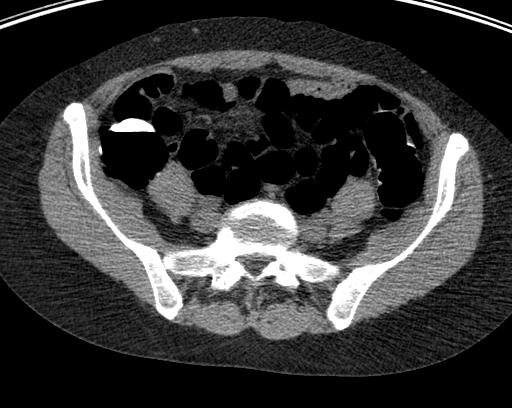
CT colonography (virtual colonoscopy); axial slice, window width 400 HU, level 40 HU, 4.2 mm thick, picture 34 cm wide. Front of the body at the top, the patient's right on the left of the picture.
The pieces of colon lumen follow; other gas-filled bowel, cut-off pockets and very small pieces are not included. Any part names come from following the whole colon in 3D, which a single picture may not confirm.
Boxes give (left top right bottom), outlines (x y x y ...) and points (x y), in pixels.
Position: prone (lying on the front), as the fluid layers on the front side.
Height: about 4 cm below the top of the iliac crests. Colon lumen: 2 pieces.
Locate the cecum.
On the patient's right, (103 121 163 185), 3.4 cm wide, fluid fills about 10%, contrast-tagged, about 2590 HU, up to 9 mm deep, fluid at (111 121 151 133).
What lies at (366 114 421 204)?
Sigmoid colon near the descending colon, 2.3 cm wide, gas-filled, no fluid.